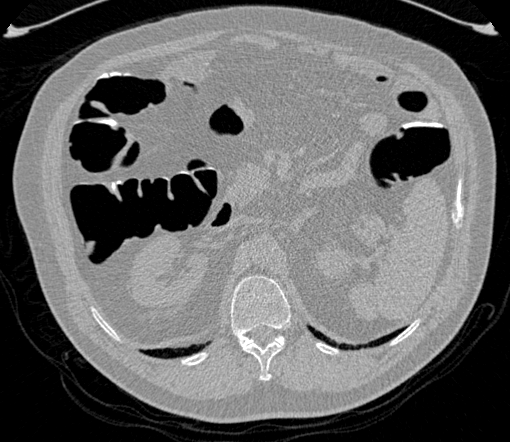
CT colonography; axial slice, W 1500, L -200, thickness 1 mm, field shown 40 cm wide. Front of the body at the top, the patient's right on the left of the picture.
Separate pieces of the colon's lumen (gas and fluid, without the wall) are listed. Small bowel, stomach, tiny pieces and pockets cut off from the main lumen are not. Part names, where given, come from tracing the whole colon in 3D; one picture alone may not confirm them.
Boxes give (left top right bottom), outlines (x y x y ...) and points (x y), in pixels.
Position: prone (lying on the front), as the fluid layers on the anterior side.
Level: about 12 cm above the iliac crests. Colon lumen: 6 pieces.
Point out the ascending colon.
On the patient's right, outline (206 170 215 172 216 191 198 224 188 223 184 229 169 230 156 223 146 236 125 237 100 262 90 259 96 241 85 240 78 226 71 202 74 187 102 185 122 202 118 185 136 179 136 194 141 198 142 181 147 179 152 184 159 178 166 181 166 197 173 201 171 179 180 174 189 176 208 195 194 174), 3.7 cm wide, gas-filled; some tagged residue lies along the wall; on the patient's right, (188 160 204 169), 0.6 cm wide, filled with gas.
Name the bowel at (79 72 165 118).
Transverse colon, 3.0 cm wide, 5% of it is fluid, contrast-tagged, about 610 HU, up to 6 mm deep, fluid at (98 72 122 79).
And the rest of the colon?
Hepatic flexure, on the patient's right, (70 119 126 171), 3.3 cm wide, about 5% fluid, contrast-tagged, about 730 HU, up to 9 mm deep, fluid at (100 119 117 130).
Hepatic flexure, on the patient's right, (123 142 138 165), 0.7 cm wide, no fluid.
Descending colon, on the patient's left, outline (413 122 441 124 447 131 448 156 429 171 415 176 407 175 406 179 392 171 390 175 394 180 381 177 379 179 387 185 380 185 370 163 373 150 383 139 392 136 397 140 402 138 403 125), 3.5 cm wide, about 5% fluid, contrast-tagged, about 770 HU, up to 6 mm deep, fluid at (403 122 443 129).